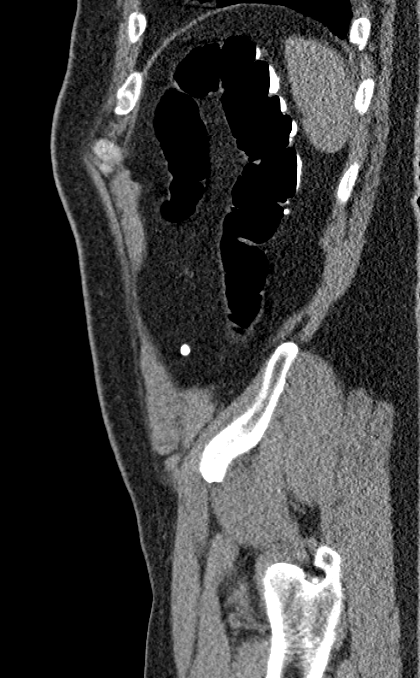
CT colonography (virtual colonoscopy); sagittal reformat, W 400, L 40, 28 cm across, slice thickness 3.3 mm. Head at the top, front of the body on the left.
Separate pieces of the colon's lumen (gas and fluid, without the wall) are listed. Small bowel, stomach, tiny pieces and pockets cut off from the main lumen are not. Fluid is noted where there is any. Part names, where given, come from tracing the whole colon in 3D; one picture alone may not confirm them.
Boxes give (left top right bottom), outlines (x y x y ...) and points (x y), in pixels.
The fluid lies against the posterior wall of the bowel, so the patient is supine.
The plane lies 12 cm left of the midline. 2 separate pieces of colon lumen.
| Part | Place | Width | Content |
| --- | --- | --- | --- |
| transverse colon near the splenic flexure | (157 93 205 219) | 2.9 cm | gas |
| descending colon running into the splenic flexure | outline (231 37 253 45 252 65 262 61 272 67 277 88 265 99 276 96 280 115 295 123 282 147 300 161 298 186 291 195 281 194 284 200 274 200 281 213 266 239 231 235 265 261 249 316 234 311 239 307 228 294 223 242 227 218 243 209 234 203 235 185 248 165 259 166 264 158 250 159 239 146 220 74 215 88 200 95 177 80 197 49 216 45 221 52) | 3.2 cm | fluid fills about 5%, tagged (840 HU), up to 8 mm deep, fluid at (266 66 277 95), (287 122 296 141) and (295 155 300 181) |